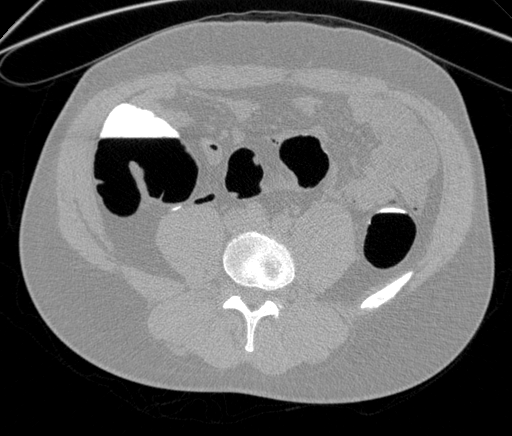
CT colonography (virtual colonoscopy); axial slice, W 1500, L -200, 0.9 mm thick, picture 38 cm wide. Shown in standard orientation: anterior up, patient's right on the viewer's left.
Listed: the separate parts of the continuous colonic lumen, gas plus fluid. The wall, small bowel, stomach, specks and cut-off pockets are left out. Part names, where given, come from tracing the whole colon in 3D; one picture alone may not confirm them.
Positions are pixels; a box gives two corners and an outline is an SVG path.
Patient prone (face down): fluid settles along the front wall.
The slice lies at the top of the iliac crests. The open lumen of the colon shows in 4 places.
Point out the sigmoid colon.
Near the midline, x1=226 y1=149 x2=262 y2=197, 2.4 cm wide, filled with gas; on the patient's left, x1=280 y1=136 x2=328 y2=187, 2.7 cm wide, gas only.
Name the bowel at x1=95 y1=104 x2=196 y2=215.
Stretch from the ascending colon to the cecum, 4.0 cm wide, 25% of it is fluid, contrast-tagged, about 780 HU, up to 27 mm deep, fluid at x1=101 y1=104 x2=177 y2=139.
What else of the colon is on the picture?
Descending colon near the sigmoid colon, on the patient's left, x1=364 y1=208 x2=415 y2=267, 3.3 cm wide, about 5% fluid, contrast-tagged, about 670 HU, up to 5 mm deep, fluid at x1=378 y1=208 x2=405 y2=214.
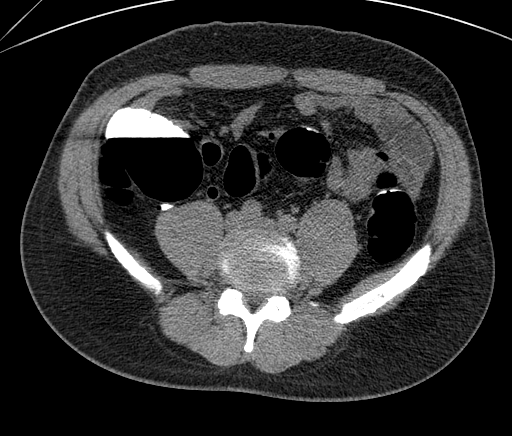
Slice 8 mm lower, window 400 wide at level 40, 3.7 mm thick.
6 separate pieces of colon lumen.
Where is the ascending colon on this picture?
Ascending colon near the cecum, on the patient's right, outline M104 149L109 150L116 158L124 174L125 179L127 180V184L125 186L110 184L104 181L102 178V161L108 158L105 155Z, 1.5 cm wide, filled with gas; on the patient's right, x1=110 y1=190 x2=127 y2=200, 0.7 cm wide, no fluid.
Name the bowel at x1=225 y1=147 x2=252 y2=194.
Sigmoid colon, 2.0 cm wide, gas only.
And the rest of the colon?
Cecum near the ascending colon, on the patient's right, x1=110 y1=109 x2=201 y2=199, 5.0 cm wide, about 30% fluid, contrast-tagged, about 780 HU, up to 24 mm deep, fluid at x1=110 y1=109 x2=187 y2=140.
Sigmoid colon, on the patient's left, x1=277 y1=129 x2=328 y2=175, 3.0 cm wide, no fluid.
Descending colon near the sigmoid colon, on the patient's left, x1=369 y1=193 x2=414 y2=259, 2.6 cm wide, gas, with bright residue at its wall.
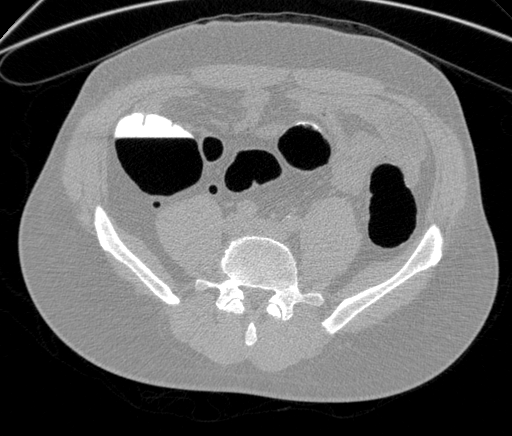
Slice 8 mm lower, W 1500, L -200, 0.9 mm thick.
4 separate pieces of colon lumen.
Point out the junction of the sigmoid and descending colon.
On the patient's left, x1=369 y1=165 x2=415 y2=246, 3.3 cm wide, gas-filled, no fluid.
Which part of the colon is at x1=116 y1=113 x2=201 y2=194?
Cecum near the ascending colon, 5.2 cm wide, 30% of it is fluid, tagged bright, near 770 HU, up to 20 mm deep, fluid at x1=116 y1=113 x2=191 y2=139.
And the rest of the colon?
Sigmoid colon, near the midline, x1=225 y1=150 x2=280 y2=190, 2.2 cm wide, no fluid.
Sigmoid colon, on the patient's left, x1=278 y1=121 x2=329 y2=169, 2.9 cm wide, under 5% fluid, contrast-tagged, about 330 HU, up to 4 mm deep, fluid at x1=296 y1=121 x2=305 y2=126.